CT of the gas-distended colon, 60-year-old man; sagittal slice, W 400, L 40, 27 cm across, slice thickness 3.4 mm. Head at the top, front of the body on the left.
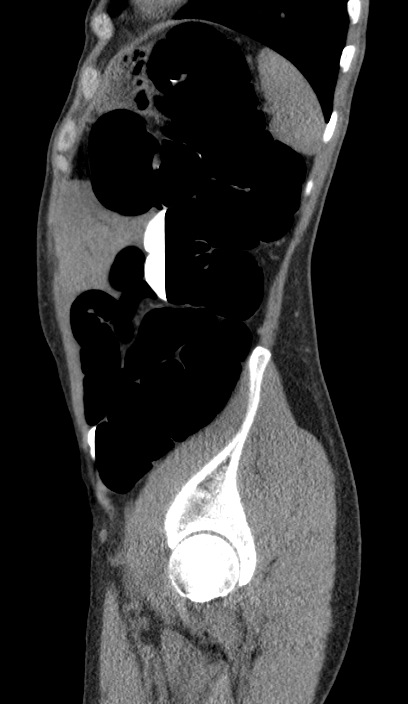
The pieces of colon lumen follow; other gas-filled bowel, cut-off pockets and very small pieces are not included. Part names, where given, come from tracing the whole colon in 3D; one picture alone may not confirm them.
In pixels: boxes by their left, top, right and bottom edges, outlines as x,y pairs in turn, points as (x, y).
The fluid lies against the anterior wall of the bowel, so the patient is prone.
The plane lies 10 cm left of the midline. 3 separate pieces of colon lumen.
| Part | Place | Width | Content |
| --- | --- | --- | --- |
| sigmoid colon near the descending colon | outline (227,322,242,324,248,338,242,358,229,355,239,366,219,408,182,439,168,435,170,445,148,462,146,470,124,489,112,489,92,455,90,430,102,424,108,429,113,427,109,412,122,386,134,384,144,391,142,379,172,362,186,372,183,350) | 4.4 cm | under 5% fluid, tagged bright, near 640 HU, up to 7 mm deep, fluid at (l=88, t=428, r=97, b=459) |
| transverse colon | outline (118,111,134,114,145,134,154,139,149,160,153,186,157,185,164,162,165,142,191,150,206,179,188,197,168,205,158,199,159,207,152,204,144,210,129,212,123,205,112,209,104,204,93,184,91,137,100,119) | 4.0 cm | filled with gas |
| descending colon running into the splenic flexure | outline (188,24,208,27,240,52,253,109,263,120,259,131,267,133,269,145,281,144,298,156,303,167,296,207,280,235,263,240,254,229,251,247,191,239,207,247,191,255,207,255,199,268,204,272,219,250,251,258,260,274,260,297,244,318,204,303,163,299,145,275,150,254,145,233,164,208,189,200,201,208,199,193,211,182,246,194,253,188,211,174,202,152,178,128,172,100,189,71,165,75,165,88,151,76,158,46,169,44,169,37) | 5.3 cm | about 5% fluid, contrast-tagged, about 860 HU, up to 16 mm deep, fluid at (l=145, t=210, r=168, b=299) |